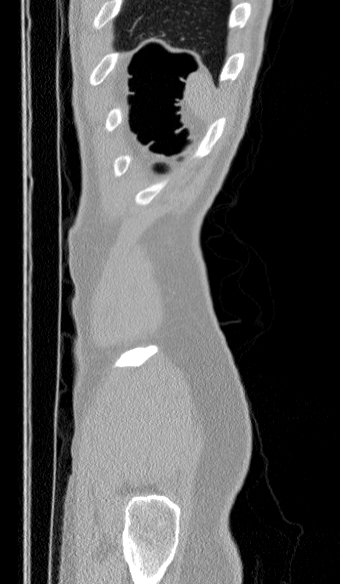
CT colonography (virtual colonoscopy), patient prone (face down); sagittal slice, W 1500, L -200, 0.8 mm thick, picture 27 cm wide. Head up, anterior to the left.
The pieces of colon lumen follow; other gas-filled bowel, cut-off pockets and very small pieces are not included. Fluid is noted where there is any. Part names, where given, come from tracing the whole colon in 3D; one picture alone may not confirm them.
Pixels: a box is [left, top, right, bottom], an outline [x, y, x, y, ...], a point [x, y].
The plane lies 14 cm left of the midline. The open lumen of the colon shows in one place.
Descending colon near the left colic (splenic) flexure at [128, 43, 197, 155]: 3.6 cm wide.